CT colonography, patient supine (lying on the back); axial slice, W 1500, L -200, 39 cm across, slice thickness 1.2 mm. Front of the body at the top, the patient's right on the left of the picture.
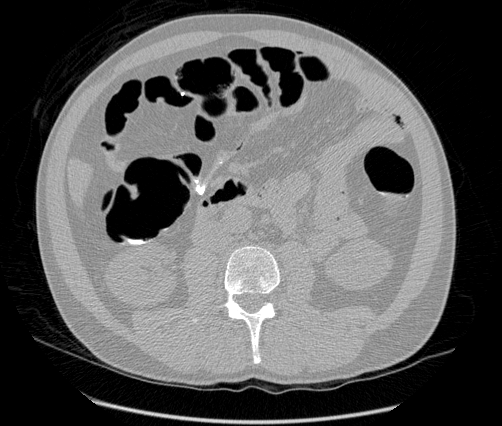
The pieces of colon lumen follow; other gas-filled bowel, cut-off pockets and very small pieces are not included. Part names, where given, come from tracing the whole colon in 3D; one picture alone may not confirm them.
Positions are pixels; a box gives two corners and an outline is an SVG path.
The slice lies about 4 cm above the top of the iliac crests. 3 separate pieces of colon lumen.
Ascending colon, on the patient's right, at x1=106 y1=158 x2=188 y2=241: 3.5 cm wide, gas, with bright residue at its wall. Transverse colon, on the patient's right, at outline M209 58L224 60L229 65L231 78L228 85L218 83L219 87L216 90L218 92L211 94L223 101L225 105L220 113L214 115L204 108V102L208 99L206 95L184 89L178 81L183 77L181 70L185 63L199 60L203 64Z: 2.4 cm wide, gas only. Descending colon, on the patient's left, at x1=365 y1=147 x2=413 y2=192: 3.0 cm wide, no fluid.